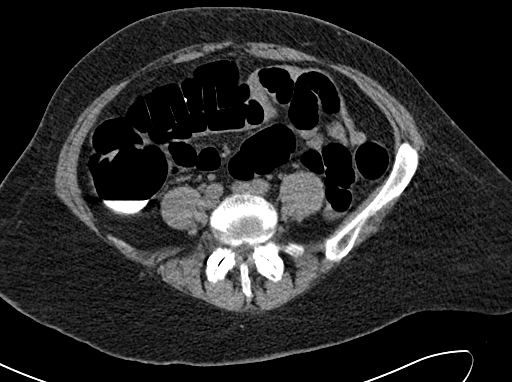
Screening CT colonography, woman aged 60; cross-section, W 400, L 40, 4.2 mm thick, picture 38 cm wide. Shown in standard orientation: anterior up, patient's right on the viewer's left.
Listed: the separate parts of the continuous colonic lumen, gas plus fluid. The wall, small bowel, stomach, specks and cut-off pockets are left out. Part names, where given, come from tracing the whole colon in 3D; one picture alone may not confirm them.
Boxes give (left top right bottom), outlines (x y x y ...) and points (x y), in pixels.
Position: supine, as the fluid layers on the posterior side.
Level: about 1 cm below the top of the iliac crests. Colon lumen: 10 pieces.
1. Cecum, on the patient's right: outline (120 119 126 123 130 132 137 136 140 140 127 140 105 151 96 147 94 143 94 136 98 128 105 122); 1.9 cm wide; no fluid.
2. Cecum near the ascending colon, on the patient's right: (95 145 166 211); 3.8 cm wide; 15% of it is fluid, tagged bright, near 650 HU, up to 11 mm deep, fluid at (104 197 147 211).
3. Transverse colon, on the patient's right: (129 104 150 129); 1.3 cm wide; gas only.
4. Transverse colon, on the patient's right: (149 93 173 127); 1.4 cm wide; no fluid.
5. Cecum, on the patient's right: (151 131 164 141); 0.7 cm wide; filled with gas.
6. Transverse colon, on the patient's right: outline (171 89 178 90 186 109 186 114 178 120 176 118 176 115 167 93); 0.9 cm wide; no fluid.
7. Transverse colon, on the patient's right: (184 82 201 110); 1.2 cm wide; gas-filled, no fluid.
8. Transverse colon, on the patient's right: (204 86 214 109); 0.7 cm wide; filled with gas.
9. Sigmoid colon, near the midline: outline (275 126 286 128 293 137 294 145 292 150 288 151 287 159 263 173 250 167 250 177 234 176 229 165 237 155 242 154 242 146 255 135); 2.7 cm wide; no fluid.
10. Junction of the sigmoid and descending colon, on the patient's left: (356 144 387 174); 2.1 cm wide; gas-filled, no fluid.